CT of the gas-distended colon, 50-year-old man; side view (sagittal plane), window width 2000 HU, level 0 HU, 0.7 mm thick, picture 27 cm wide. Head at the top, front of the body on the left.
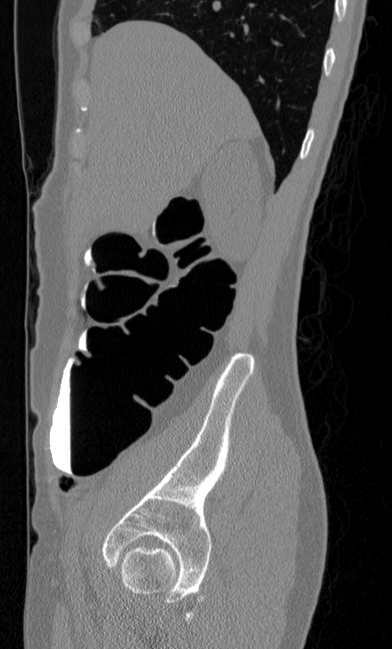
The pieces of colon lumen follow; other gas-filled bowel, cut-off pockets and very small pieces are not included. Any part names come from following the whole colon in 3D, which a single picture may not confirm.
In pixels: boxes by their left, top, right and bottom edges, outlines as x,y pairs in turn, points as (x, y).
Patient prone (lying on the front): fluid settles along the anterior wall.
The plane lies 8 cm right of the midline. Colon lumen: 5 pieces.
1. Stretch from the ascending colon to the cecum: outline (217,259,235,275,228,285,234,297,218,329,199,326,212,337,207,354,193,364,177,355,187,370,177,379,163,375,172,388,159,403,132,394,150,412,150,424,108,465,85,475,57,467,50,430,65,366,71,355,75,366,82,363,77,351,92,356,77,347,82,333,118,326,129,335,128,320,146,316,161,293,177,287,198,264); 5.7 cm wide; fluid fills about 10%, tagged (1920 HU), up to 17 mm deep, fluid at (l=77, t=332, r=87, b=350) and (l=50, t=356, r=73, b=474).
2. Transverse colon: (l=82, t=276, r=158, b=322); 2.6 cm wide; about 5% fluid, tagged bright, near 510 HU, up to 5 mm deep, fluid at (l=82, t=285, r=88, b=308).
3. Transverse colon: outline (109,234,133,238,140,247,141,250,137,253,140,259,149,250,161,253,167,263,166,276,160,279,130,268,93,271,87,267,84,256,89,246,98,238); 2.5 cm wide; about 10% fluid, tagged (750 HU), up to 9 mm deep, fluid at (l=84, t=246, r=96, b=271).
4. Right colic (hepatic) flexure: (l=156, t=197, r=203, b=243); 2.6 cm wide; no fluid.
5. Right colic (hepatic) flexure running into the ascending colon: outline (199,238,204,239,204,241,201,242,199,246,208,246,210,248,209,251,191,261,186,266,179,267,178,262,180,256,177,255,176,257,174,257,174,254); 1.2 cm wide; gas only.